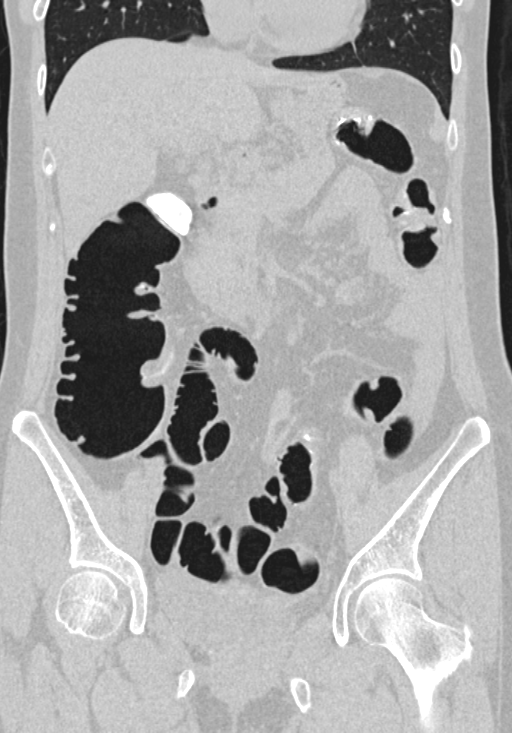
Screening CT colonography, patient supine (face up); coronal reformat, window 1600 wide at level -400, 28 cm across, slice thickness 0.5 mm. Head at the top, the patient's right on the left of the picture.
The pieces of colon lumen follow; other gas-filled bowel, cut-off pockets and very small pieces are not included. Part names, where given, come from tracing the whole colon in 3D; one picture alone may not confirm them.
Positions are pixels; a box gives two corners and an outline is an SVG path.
The open lumen of the colon shows in 8 places.
1. Stretch from the ascending colon to the cecum, on the patient's right: outline M134 202L179 243L173 257L153 266L155 286L141 280L132 288L136 296L155 294L158 308L125 315L162 325L158 355L138 372L143 388L161 386L163 407L139 444L99 457L82 450V434L69 439L56 416L59 399L74 400L58 393V383L77 376L64 374L61 364L81 357L66 356L75 341H63V316L65 309L76 311L68 300L80 296L67 295L65 279L77 278L68 271L82 244L103 222L122 224L119 212Z; 4.2 cm wide; no fluid.
2. Right colic (hepatic) flexure, on the patient's right: outline M156 193H173L184 200L190 211V220L186 233L178 232L156 211H153L146 199L148 196L155 195Z; 1.5 cm wide; filled with fluid, tagged (1030 HU).
3. Sigmoid colon, near the midline: x1=262 y1=549 x2=317 y2=592; 1.8 cm wide; gas-filled, no fluid.
4. Sigmoid colon near the descending colon, near the midline: x1=280 y1=445 x2=310 y2=501; 1.4 cm wide; gas only.
5. Descending colon running into the splenic flexure, on the patient's left: outline M351 121H354L357 127L353 126V131L357 130L358 134L365 138L371 134L377 121H383L398 130L409 146L410 166L398 172L351 150L343 139L337 137L342 128L341 124L342 127Z; 2.1 cm wide; gas, with bright residue at its wall.
6. Sigmoid-descending junction, on the patient's left: outline M381 377H390L395 380L400 391V397L386 415L380 420H376L374 411L370 407L362 406L360 412L355 403V395L363 383H367L370 391H375L380 385L379 380Z; 1.4 cm wide; no fluid.
7. Descending colon, on the patient's left: x1=403 y1=228 x2=436 y2=265; 1.6 cm wide; gas only.
8. Descending colon, on the patient's left: x1=407 y1=180 x2=433 y2=213; 1.0 cm wide; gas only.